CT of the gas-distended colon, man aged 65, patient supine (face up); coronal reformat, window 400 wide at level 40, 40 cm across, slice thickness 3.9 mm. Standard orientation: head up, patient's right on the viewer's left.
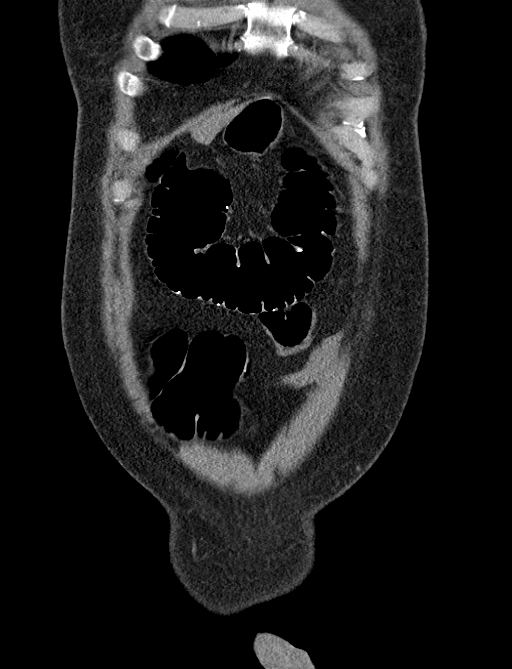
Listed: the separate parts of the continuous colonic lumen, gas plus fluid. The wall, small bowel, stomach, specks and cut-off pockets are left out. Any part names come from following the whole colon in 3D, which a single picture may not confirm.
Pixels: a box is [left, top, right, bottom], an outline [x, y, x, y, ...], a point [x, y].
Colon lumen: 5 pieces.
Transverse colon running into the right colic (hepatic) flexure, across the midline, at outline [181, 155, 187, 171, 214, 173, 230, 193, 225, 209, 218, 210, 224, 215, 219, 236, 191, 251, 205, 255, 213, 246, 230, 246, 237, 268, 240, 249, 250, 243, 260, 246, 268, 266, 263, 244, 269, 238, 284, 241, 297, 254, 306, 249, 290, 239, 304, 234, 283, 234, 272, 215, 278, 204, 288, 203, 280, 199, 283, 192, 308, 191, 288, 185, 289, 175, 320, 175, 333, 204, 322, 208, 332, 216, 332, 232, 319, 231, 329, 246, 328, 262, 317, 278, 304, 275, 311, 286, 301, 296, 294, 292, 292, 301, 284, 298, 281, 307, 271, 308, 260, 299, 260, 310, 244, 311, 224, 298, 184, 295, 159, 277, 147, 241, 155, 235, 148, 231, 150, 219, 162, 217, 153, 212, 160, 208, 153, 195, 159, 185, 171, 190, 162, 181]: 4.5 cm wide, gas, with bright residue at its wall. Right colic (hepatic) flexure, on the patient's right, at [153, 154, 172, 172]: 0.6 cm wide, gas only. Cecum, on the patient's right, at outline [208, 332, 218, 333, 223, 339, 237, 338, 244, 348, 244, 361, 236, 379, 225, 390, 230, 403, 221, 428, 211, 432, 208, 423, 200, 429, 202, 415, 197, 410, 191, 433, 184, 434, 168, 426, 156, 414, 153, 404, 184, 371, 196, 337]: 4.1 cm wide, no fluid. Cecum near the ascending colon, on the patient's right, at outline [175, 331, 181, 333, 184, 337, 186, 346, 183, 357, 180, 365, 157, 390, 157, 382, 161, 370, 157, 364, 158, 360, 155, 357, 154, 347, 160, 339]: 2.3 cm wide, filled with gas. Transverse colon, on the patient's left, at outline [296, 154, 298, 156, 301, 156, 302, 158, 307, 159, 312, 167, 305, 168, 304, 166, 301, 166, 295, 169, 291, 168, 287, 159, 291, 155]: 1.1 cm wide, gas-filled, no fluid.